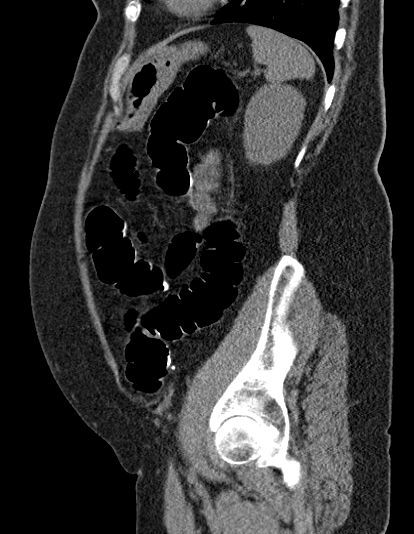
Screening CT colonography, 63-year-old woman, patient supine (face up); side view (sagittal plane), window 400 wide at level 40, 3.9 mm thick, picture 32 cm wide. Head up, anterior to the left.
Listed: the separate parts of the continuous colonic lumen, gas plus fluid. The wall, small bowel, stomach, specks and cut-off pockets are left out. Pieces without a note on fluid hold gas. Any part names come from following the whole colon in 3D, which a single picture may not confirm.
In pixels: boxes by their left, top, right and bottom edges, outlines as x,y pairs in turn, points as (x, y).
The plane lies 8 cm left of the midline. 4 separate pieces of colon lumen.
Transverse colon at outline (100,207,110,210,121,222,118,235,121,240,127,239,133,250,131,267,141,261,148,266,149,277,155,269,159,271,161,279,154,289,129,293,117,286,117,280,106,282,100,278,93,256,105,246,98,244,91,249,87,237,88,218): 2.8 cm wide, gas-filled; some tagged residue lies along the wall. Sigmoid colon at (l=127, t=334, r=167, b=390): 2.5 cm wide. Descending colon near the sigmoid colon at outline (217,225,229,228,234,234,231,241,243,248,241,257,231,260,241,271,238,282,230,284,235,291,232,298,213,321,199,325,192,319,194,328,191,331,186,331,178,322,180,334,176,337,163,336,153,324,151,332,145,325,147,316,169,296,181,301,181,292,194,292,191,287,194,280,199,279,205,285,208,281,202,275,213,274,205,269,202,258,205,253,219,249,210,244,207,235): 2.7 cm wide. Splenic flexure running into the transverse colon at outline (201,67,220,73,233,88,235,100,231,109,225,107,218,111,218,102,213,99,210,102,213,115,206,119,196,138,174,139,184,149,183,168,192,180,185,190,175,193,160,182,162,168,149,153,152,122,175,90,180,88,184,92,190,74): 3.3 cm wide, a trace of fluid.